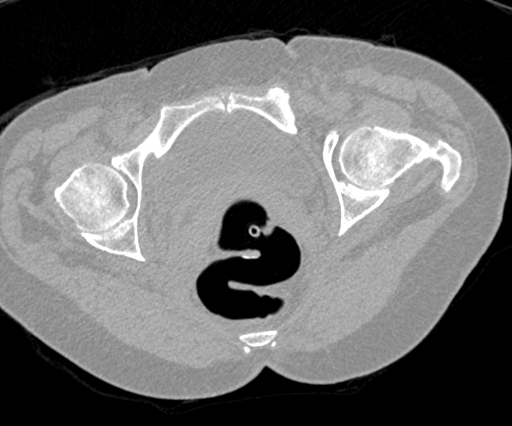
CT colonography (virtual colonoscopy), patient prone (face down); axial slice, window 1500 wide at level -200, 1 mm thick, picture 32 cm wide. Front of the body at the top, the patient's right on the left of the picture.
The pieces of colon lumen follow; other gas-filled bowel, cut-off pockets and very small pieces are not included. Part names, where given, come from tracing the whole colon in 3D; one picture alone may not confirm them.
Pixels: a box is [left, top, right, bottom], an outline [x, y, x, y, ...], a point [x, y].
The slice lies about 12 cm below the iliac crests. One piece of colon lumen.
Colon, near the midline, at outline [242, 202, 254, 203, 265, 213, 264, 224, 248, 226, 251, 237, 257, 238, 261, 233, 268, 237, 277, 227, 293, 238, 299, 251, 298, 266, 285, 279, 268, 284, 234, 279, 226, 282, 230, 289, 281, 301, 275, 311, 262, 317, 230, 318, 213, 312, 204, 304, 197, 288, 198, 278, 213, 263, 261, 256, 257, 248, 231, 249, 219, 243, 225, 214]: 2.5 cm wide, filled with gas.